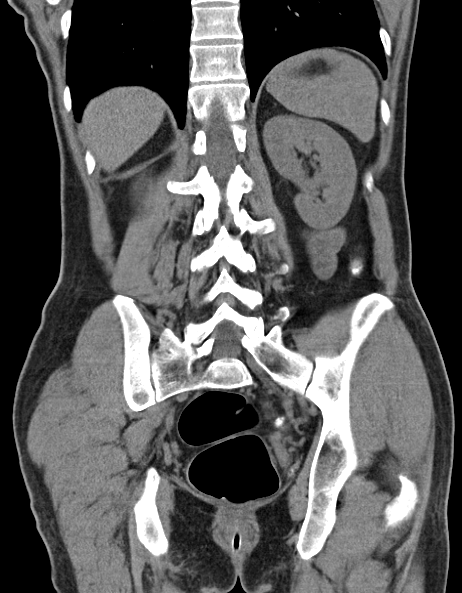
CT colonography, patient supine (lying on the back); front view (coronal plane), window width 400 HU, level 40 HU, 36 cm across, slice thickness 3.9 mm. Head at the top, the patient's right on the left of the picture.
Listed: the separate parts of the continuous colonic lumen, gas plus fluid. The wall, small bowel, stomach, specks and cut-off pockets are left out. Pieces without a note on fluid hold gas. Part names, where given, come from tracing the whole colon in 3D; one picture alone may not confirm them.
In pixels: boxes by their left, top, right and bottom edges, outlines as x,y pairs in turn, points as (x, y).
Colon lumen: 2 pieces.
Upper rectum or lowest sigmoid colon, near the midline, at (l=179, t=393, r=253, b=443): 3.4 cm wide. Rectum, near the midline, at (l=190, t=436, r=277, b=500): 4.6 cm wide.